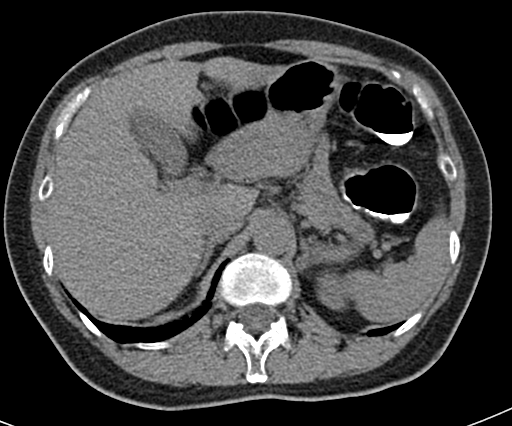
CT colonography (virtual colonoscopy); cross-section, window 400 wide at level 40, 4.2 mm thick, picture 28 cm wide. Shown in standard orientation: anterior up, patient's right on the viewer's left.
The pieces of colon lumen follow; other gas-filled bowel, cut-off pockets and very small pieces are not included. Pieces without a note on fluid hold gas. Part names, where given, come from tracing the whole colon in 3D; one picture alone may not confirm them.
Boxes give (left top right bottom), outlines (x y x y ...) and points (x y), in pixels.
Position: supine (lying on the back), as the fluid layers on the posterior side.
Height: about 12 cm above the iliac crests. The open lumen of the colon shows in 5 places.
| Part | Side | Place | Width | Content |
| --- | --- | --- | --- | --- |
| hepatic flexure | near the midline | (210 106 231 127) | 1.0 cm | gas |
| transverse colon near the hepatic flexure | near the midline | (238 97 261 116) | 1.0 cm | gas |
| splenic flexure running into the transverse colon | on the patient's left | (341 85 357 108) | 0.6 cm | gas |
| descending colon near the splenic flexure | on the patient's left | (348 167 413 222) | 2.7 cm | about 10% fluid, tagged bright, near 690 HU, fluid at (367 208 408 222) |
| splenic flexure | on the patient's left | (357 86 411 144) | 2.0 cm | fluid fills about 15%, tagged (1830 HU), up to 8 mm deep, fluid at (377 130 410 144) |